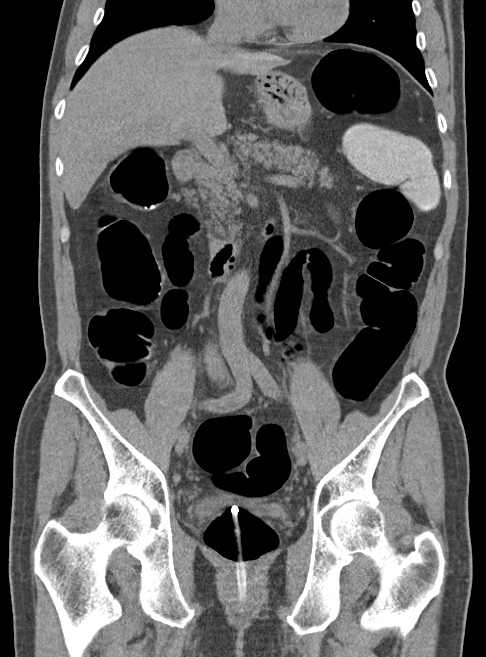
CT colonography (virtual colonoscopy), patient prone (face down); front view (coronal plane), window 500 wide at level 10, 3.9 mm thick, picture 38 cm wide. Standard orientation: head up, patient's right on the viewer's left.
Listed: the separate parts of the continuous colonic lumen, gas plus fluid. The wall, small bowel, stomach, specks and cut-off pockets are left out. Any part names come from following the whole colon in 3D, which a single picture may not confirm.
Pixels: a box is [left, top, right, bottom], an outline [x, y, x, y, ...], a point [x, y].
12 separate pieces of colon lumen.
1. Loop of colon, on the patient's right: [89, 309, 151, 359]; 2.7 cm wide; gas only.
2. Loop of colon, on the patient's right: [100, 223, 158, 300]; 4.1 cm wide; no fluid.
3. Loop of colon, on the patient's right: [111, 160, 166, 202]; 3.1 cm wide; no fluid.
4. Loop of colon, on the patient's right: [116, 366, 142, 383]; 1.2 cm wide; no fluid.
5. Loop of colon, near the midline: [194, 418, 249, 470]; 3.9 cm wide; filled with gas.
6. Rectum, near the midline: outline [229, 509, 231, 519, 235, 518, 238, 523, 241, 510, 268, 528, 276, 539, 272, 548, 256, 557, 243, 556, 241, 559, 237, 556, 227, 557, 209, 544, 206, 539, 209, 527, 216, 520, 221, 519]; 3.2 cm wide; fluid fills about 15%, near 170 HU, fluid at [231, 518, 246, 559].
7. Loop of colon, near the midline: outline [269, 426, 280, 430, 283, 438, 289, 461, 289, 471, 285, 480, 274, 490, 263, 494, 247, 494, 221, 486, 216, 480, 218, 476, 229, 478, 241, 475, 246, 479, 250, 478, 247, 466, 262, 455, 258, 449, 259, 433]; 2.8 cm wide; filled with gas.
8. Loop of colon, on the patient's left: [313, 50, 397, 111]; 3.4 cm wide; gas only.
9. Loop of colon, on the patient's left: outline [363, 275, 385, 287, 382, 294, 408, 293, 414, 300, 415, 313, 412, 331, 398, 354, 369, 392, 355, 397, 339, 390, 334, 369, 364, 330, 382, 330, 364, 319, 362, 304, 371, 296, 358, 291]; 3.5 cm wide; gas only.
10. Loop of colon, on the patient's left: outline [356, 126, 375, 126, 421, 140, 431, 150, 433, 166, 438, 172, 437, 205, 424, 210, 412, 202, 403, 187, 408, 177, 372, 177, 352, 165, 340, 150, 340, 144, 344, 133]; 3.9 cm wide; fluid-filled, almost no gas, near 130 HU.
11. Loop of colon, on the patient's left: [356, 190, 411, 247]; 4.0 cm wide; filled with gas.
12. Loop of colon, on the patient's left: outline [406, 242, 416, 243, 422, 249, 419, 253, 421, 258, 420, 269, 416, 278, 409, 281, 408, 287, 390, 285, 369, 272, 369, 268, 373, 264, 392, 268, 394, 264, 380, 258, 380, 252]; 2.2 cm wide; no fluid.